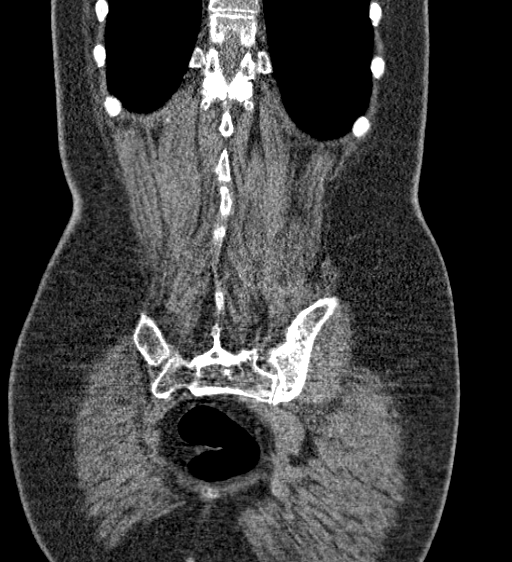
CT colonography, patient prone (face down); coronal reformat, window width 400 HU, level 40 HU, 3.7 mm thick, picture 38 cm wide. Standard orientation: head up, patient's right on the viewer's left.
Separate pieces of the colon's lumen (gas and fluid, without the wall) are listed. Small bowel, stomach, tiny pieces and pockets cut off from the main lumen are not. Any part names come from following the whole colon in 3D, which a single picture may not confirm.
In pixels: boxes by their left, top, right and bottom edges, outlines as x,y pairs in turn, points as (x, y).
The open lumen of the colon shows in one place.
1. Colon: outline (203,408,222,414,252,442,256,453,249,466,216,477,204,476,193,467,204,455,219,453,229,447,221,443,211,445,191,441,183,436,181,424,185,416,194,409); 2.5 cm wide; filled with gas.